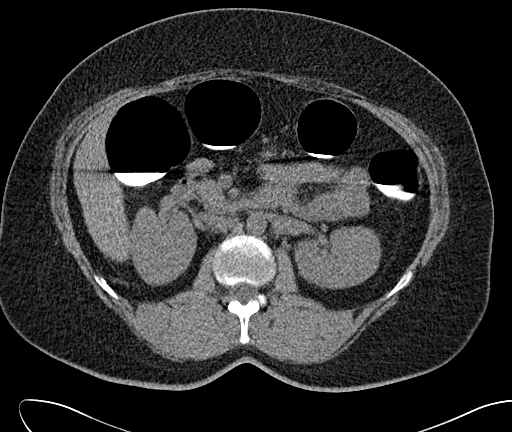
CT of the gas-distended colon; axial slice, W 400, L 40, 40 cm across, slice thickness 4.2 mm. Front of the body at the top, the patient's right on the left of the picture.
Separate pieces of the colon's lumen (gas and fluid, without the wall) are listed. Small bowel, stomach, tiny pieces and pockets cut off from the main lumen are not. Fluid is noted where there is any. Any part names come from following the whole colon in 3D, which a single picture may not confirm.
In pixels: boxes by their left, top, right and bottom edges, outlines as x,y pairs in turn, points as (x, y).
Position: supine, as the fluid layers on the posterior side.
Height: about 11 cm above the iliac crests. Colon lumen: 4 pieces.
1. Ascending colon, on the patient's right: (l=107, t=98, r=188, b=184); 5.1 cm wide; 10% of it is fluid, tagged bright, near 1210 HU, up to 12 mm deep, fluid at (l=115, t=170, r=163, b=184).
2. Transverse colon near the right colic (hepatic) flexure, near the midline: (l=186, t=81, r=259, b=148); 5.0 cm wide.
3. Transverse colon, on the patient's left: (l=299, t=101, r=355, b=158); 4.2 cm wide; 5% of it is fluid, tagged bright, near 820 HU, up to 5 mm deep, fluid at (l=309, t=152, r=332, b=158).
4. Descending colon, on the patient's left: (l=370, t=153, r=415, b=195); 2.4 cm wide; fluid fills about 25%, tagged (500 HU), up to 11 mm deep, fluid at (l=375, t=182, r=411, b=195).